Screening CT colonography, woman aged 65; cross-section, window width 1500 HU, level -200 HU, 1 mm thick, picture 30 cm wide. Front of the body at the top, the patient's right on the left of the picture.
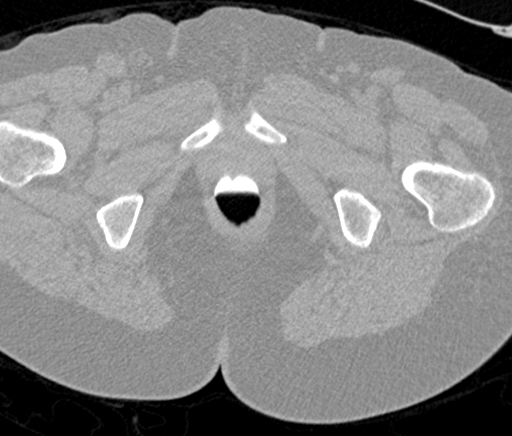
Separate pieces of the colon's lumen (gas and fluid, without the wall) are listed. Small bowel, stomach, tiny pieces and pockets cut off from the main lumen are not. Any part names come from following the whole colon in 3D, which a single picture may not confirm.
Positions are pixels; a box gives two corners and an outline is an SVG path.
The fluid lies against the front wall of the bowel, so the patient is prone (face down).
The slice lies about 16 cm below the iliac crests. The open lumen of the colon shows in one place.
1. Rectum, near the midline: x1=216 y1=174 x2=258 y2=223; 1.6 cm wide; 40% of it is fluid, contrast-tagged, about 790 HU, up to 13 mm deep, fluid at x1=216 y1=174 x2=258 y2=196.
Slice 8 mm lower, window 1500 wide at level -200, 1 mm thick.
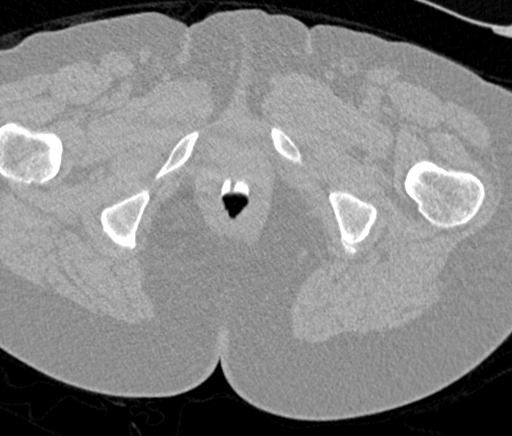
Colon lumen: one piece.
1. Rectum: x1=222 y1=181 x2=246 y2=216; 0.9 cm wide; about 25% fluid, contrast-tagged, about 850 HU, up to 9 mm deep, fluid at x1=222 y1=181 x2=231 y2=196.